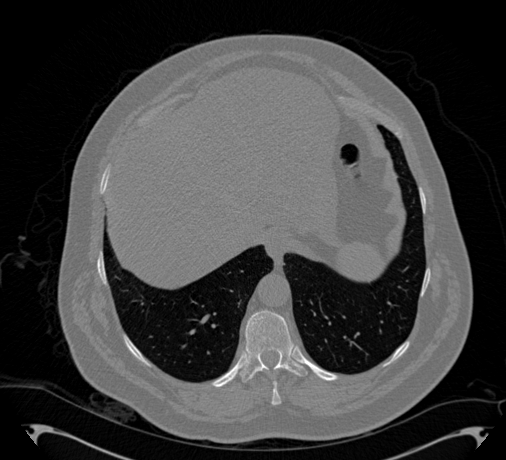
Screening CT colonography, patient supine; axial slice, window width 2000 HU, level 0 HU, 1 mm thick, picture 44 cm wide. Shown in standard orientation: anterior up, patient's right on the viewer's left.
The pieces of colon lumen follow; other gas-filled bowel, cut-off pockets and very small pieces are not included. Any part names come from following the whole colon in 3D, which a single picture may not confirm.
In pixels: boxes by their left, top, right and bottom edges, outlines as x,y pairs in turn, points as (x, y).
Height: about 17 cm above the iliac crests. One piece of colon lumen.
1. Splenic flexure, on the patient's left: (l=341, t=144, r=357, b=163); 1.3 cm wide; no fluid.